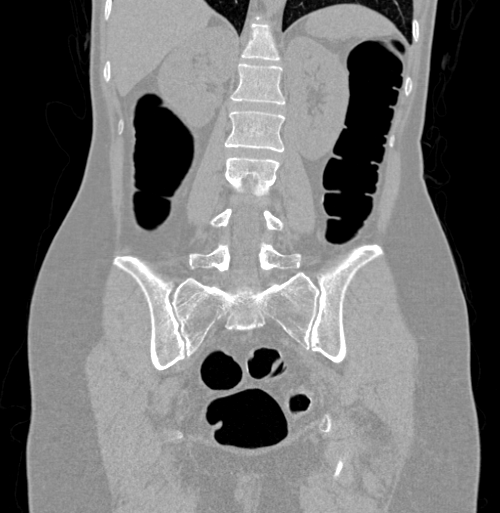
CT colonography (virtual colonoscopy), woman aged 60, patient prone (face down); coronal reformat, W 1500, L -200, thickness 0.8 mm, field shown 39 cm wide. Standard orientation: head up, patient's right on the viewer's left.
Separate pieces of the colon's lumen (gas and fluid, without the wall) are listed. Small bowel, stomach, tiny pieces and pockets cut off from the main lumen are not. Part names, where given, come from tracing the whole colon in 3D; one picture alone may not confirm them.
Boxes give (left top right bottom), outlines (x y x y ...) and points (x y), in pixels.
Colon lumen: 6 pieces.
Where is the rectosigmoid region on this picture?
Near the midline, (201 351 241 388), 2.8 cm wide, filled with gas; rectum near the sigmoid colon, near the midline, (207 389 286 447), 4.5 cm wide, gas-filled, no fluid.
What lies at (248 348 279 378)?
Sigmoid colon, 1.6 cm wide, gas-filled, no fluid.
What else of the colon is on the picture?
Right colic (hepatic) flexure running into the ascending colon, on the patient's right, (134 94 192 228), 4.5 cm wide, gas only.
Sigmoid colon, on the patient's left, (290 395 309 411), 1.2 cm wide, gas only.
Descending colon running into the splenic flexure, on the patient's left, outline (367 41 378 42 401 62 401 84 391 87 397 95 395 103 388 105 392 116 383 135 381 161 369 162 377 166 374 192 363 194 371 198 370 211 352 237 333 243 326 238 328 220 341 217 328 214 325 195 342 191 326 188 323 175 330 159 343 158 333 151 341 132 348 127 347 61 350 52), 3.8 cm wide, gas-filled, no fluid.